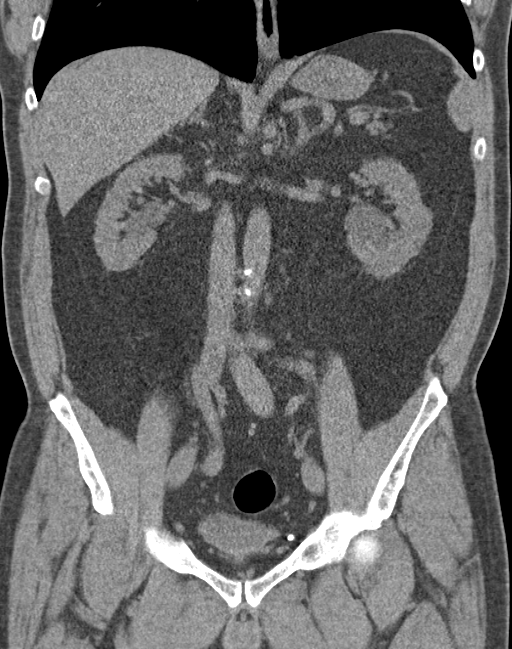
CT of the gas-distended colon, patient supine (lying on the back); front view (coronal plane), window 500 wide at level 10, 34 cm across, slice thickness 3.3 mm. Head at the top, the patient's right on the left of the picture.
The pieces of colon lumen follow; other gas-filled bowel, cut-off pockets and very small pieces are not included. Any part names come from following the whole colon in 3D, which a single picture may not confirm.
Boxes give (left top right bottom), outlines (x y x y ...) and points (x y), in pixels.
Colon lumen: one piece.
1. Colonic loop, near the midline: (235 473 273 509); 1.9 cm wide; gas-filled, no fluid.